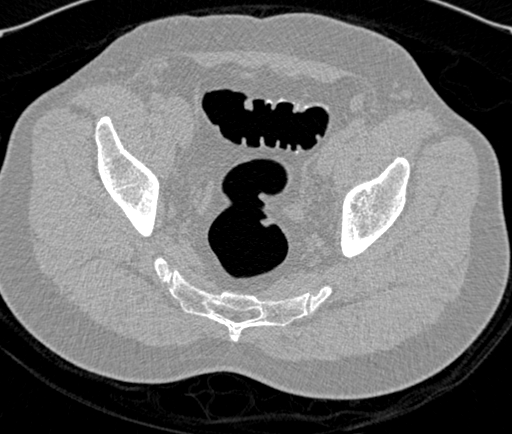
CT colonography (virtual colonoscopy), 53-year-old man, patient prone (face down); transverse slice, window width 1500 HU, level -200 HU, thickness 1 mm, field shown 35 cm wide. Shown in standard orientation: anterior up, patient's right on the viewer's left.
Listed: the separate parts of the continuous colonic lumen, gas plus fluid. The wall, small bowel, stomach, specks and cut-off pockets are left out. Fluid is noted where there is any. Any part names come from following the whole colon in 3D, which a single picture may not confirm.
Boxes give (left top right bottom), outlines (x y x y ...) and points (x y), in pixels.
The slice lies about 10 cm below the iliac crests. Colon lumen: 2 pieces.
Sigmoid colon, across the midline, at outline (222 90 243 94 243 108 250 112 254 109 254 100 262 100 265 106 269 104 272 111 279 103 289 103 293 114 319 107 327 115 323 134 316 133 316 142 308 148 299 143 294 149 290 143 284 148 279 139 270 146 262 135 258 146 248 145 245 136 240 138 240 143 234 142 223 135 220 126 211 121 203 107 206 93): 2.4 cm wide, gas-filled; some tagged residue lies along the wall. Rectum near the sigmoid colon, near the midline, at (209 160 287 276): 3.8 cm wide.